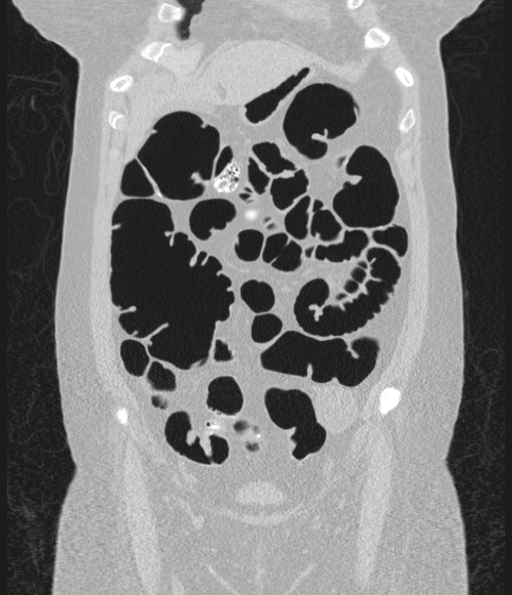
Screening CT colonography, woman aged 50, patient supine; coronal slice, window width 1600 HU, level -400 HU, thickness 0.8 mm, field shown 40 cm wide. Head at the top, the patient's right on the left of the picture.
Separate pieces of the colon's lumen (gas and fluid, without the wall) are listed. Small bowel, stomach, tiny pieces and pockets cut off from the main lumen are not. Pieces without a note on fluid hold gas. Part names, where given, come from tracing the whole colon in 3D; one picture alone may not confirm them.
Pixels: a box is [left, top, right, bottom], an outline [x, y, x, y, ...], a point [x, y].
The open lumen of the colon shows in 8 places.
1. Cecum near the ascending colon, on the patient's right: outline [138, 199, 167, 207, 172, 229, 163, 234, 170, 236, 170, 247, 176, 233, 187, 237, 195, 250, 188, 262, 191, 267, 204, 252, 200, 264, 203, 266, 210, 256, 215, 258, 221, 266, 216, 276, 222, 274, 230, 282, 225, 289, 233, 296, 228, 315, 214, 322, 207, 355, 186, 369, 149, 351, 151, 338, 167, 328, 167, 322, 144, 336, 136, 336, 139, 331, 127, 332, 119, 318, 137, 307, 132, 304, 122, 308, 112, 299, 112, 231, 121, 226, 120, 222, 113, 224, 113, 215, 124, 201]; 5.4 cm wide.
2. Right colic (hepatic) flexure, on the patient's right: [121, 160, 153, 196]; 2.0 cm wide.
3. Transverse colon running into the right colic (hepatic) flexure, on the patient's right: [138, 112, 218, 199]; 4.3 cm wide.
4. Transverse colon, near the midline: [215, 147, 238, 191]; 1.7 cm wide; fluid fills about 55%, about 190 HU, fluid at [215, 164, 238, 187].
5. Sigmoid colon near the descending colon, on the patient's left: outline [291, 331, 317, 341, 341, 339, 345, 350, 356, 359, 359, 354, 353, 343, 365, 338, 373, 341, 377, 346, 374, 365, 354, 385, 341, 383, 336, 376, 327, 381, 312, 379, 313, 367, 309, 362, 305, 375, 265, 368, 262, 354]; 3.0 cm wide.
6. Sigmoid colon, on the patient's left: outline [275, 388, 282, 391, 299, 390, 309, 398, 315, 422, 325, 432, 323, 442, 316, 451, 309, 452, 302, 458, 294, 456, 297, 442, 292, 436, 297, 427, 279, 426, 271, 418, 266, 406, 266, 394]; 2.8 cm wide.
7. Transverse colon near the left colic (splenic) flexure, on the patient's left: [284, 84, 355, 158]; 3.5 cm wide.
8. Transverse colon, on the patient's left: [333, 146, 398, 226]; 3.6 cm wide.